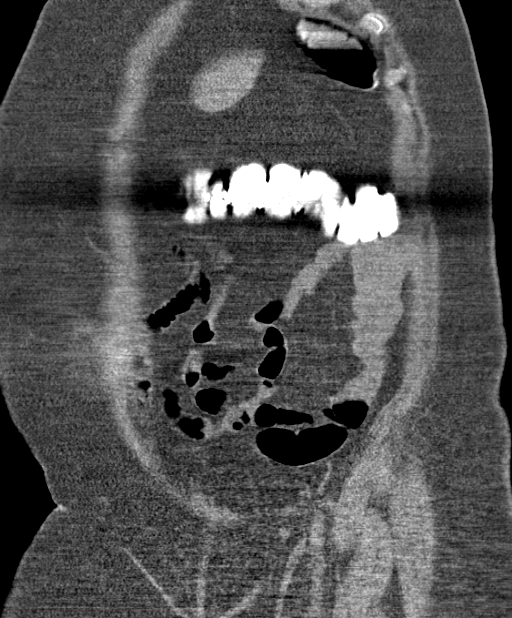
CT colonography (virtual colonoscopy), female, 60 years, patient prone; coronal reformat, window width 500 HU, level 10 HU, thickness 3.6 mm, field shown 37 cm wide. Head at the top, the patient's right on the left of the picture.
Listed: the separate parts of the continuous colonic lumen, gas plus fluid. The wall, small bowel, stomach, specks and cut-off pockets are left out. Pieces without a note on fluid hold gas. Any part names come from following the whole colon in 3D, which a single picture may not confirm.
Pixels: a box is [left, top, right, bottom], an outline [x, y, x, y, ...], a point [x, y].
Colon lumen: 3 pieces.
1. Loop of colon, across the midline: outline [254, 164, 269, 171, 286, 165, 300, 173, 323, 173, 336, 184, 340, 201, 347, 199, 352, 203, 361, 189, 373, 188, 391, 197, 396, 226, 373, 238, 347, 241, 339, 238, 336, 226, 333, 230, 327, 228, 322, 213, 315, 211, 314, 205, 282, 215, 261, 208, 236, 214, 230, 204, 222, 214, 198, 210, 201, 203, 194, 193, 197, 178, 206, 174, 207, 188, 221, 184, 225, 192, 236, 171]; 3.4 cm wide; fluid-filled, almost no gas, tagged bright, near 800 HU.
2. Loop of colon, on the patient's left: [259, 426, 343, 464]; 2.1 cm wide.
3. Loop of colon, on the patient's left: outline [302, 20, 329, 24, 355, 38, 371, 64, 370, 80, 361, 82, 344, 76, 342, 72, 328, 66, 308, 50, 297, 29]; 2.7 cm wide; both gas and fluid.